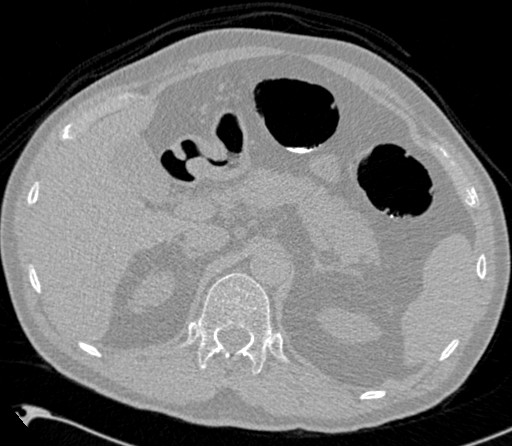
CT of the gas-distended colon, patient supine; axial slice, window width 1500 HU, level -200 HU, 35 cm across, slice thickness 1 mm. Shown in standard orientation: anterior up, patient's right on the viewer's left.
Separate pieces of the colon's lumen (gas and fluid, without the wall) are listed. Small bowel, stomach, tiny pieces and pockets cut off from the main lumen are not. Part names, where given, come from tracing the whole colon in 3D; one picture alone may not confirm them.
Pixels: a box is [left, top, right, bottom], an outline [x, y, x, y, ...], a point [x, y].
Level: about 16 cm above the top of the iliac crests. 2 separate pieces of colon lumen.
1. Transverse colon near the left colic (splenic) flexure, on the patient's left: [255, 79, 338, 152]; 4.4 cm wide; a little fluid, contrast-tagged, about 780 HU, up to 5 mm deep, fluid at [287, 146, 312, 152].
2. Descending colon near the left colic (splenic) flexure, on the patient's left: [358, 144, 431, 215]; 3.7 cm wide; gas-filled, no fluid.